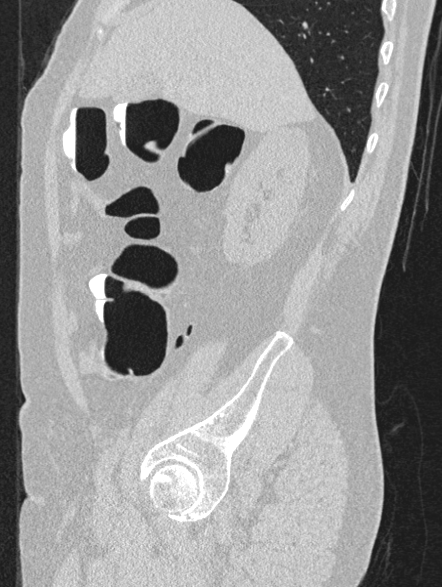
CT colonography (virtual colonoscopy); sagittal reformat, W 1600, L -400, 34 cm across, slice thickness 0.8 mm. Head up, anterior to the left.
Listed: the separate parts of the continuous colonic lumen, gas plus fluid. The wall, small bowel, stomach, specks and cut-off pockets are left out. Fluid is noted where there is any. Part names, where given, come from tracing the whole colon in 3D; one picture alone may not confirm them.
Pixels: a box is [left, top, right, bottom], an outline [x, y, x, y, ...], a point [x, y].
The fluid lies against the front wall of the bowel, so the patient is prone.
The plane lies 8 cm right of the midline. 6 separate pieces of colon lumen.
1. Transverse colon: [63, 108, 108, 179]; 3.3 cm wide; about 20% fluid, contrast-tagged, about 820 HU, up to 12 mm deep, fluid at [63, 109, 78, 167].
2. Cecum: [89, 275, 166, 375]; 4.6 cm wide; 10% of it is fluid, contrast-tagged, about 1000 HU, up to 15 mm deep, fluid at [89, 276, 107, 320] and [99, 349, 105, 359].
3. Cecum near the ascending colon: [112, 245, 176, 287]; 2.9 cm wide.
4. Hepatic flexure: [114, 99, 178, 161]; 3.1 cm wide; fluid fills about 15%, tagged (890 HU), up to 12 mm deep, fluid at [114, 102, 129, 144].
5. Ascending colon: outline [221, 125, 243, 131, 239, 153, 232, 161, 224, 164, 223, 177, 219, 183, 209, 190, 198, 191, 180, 176, 179, 159, 186, 156, 189, 146, 197, 139]; 3.2 cm wide.
6. Ascending colon: [193, 120, 211, 132]; 0.5 cm wide.